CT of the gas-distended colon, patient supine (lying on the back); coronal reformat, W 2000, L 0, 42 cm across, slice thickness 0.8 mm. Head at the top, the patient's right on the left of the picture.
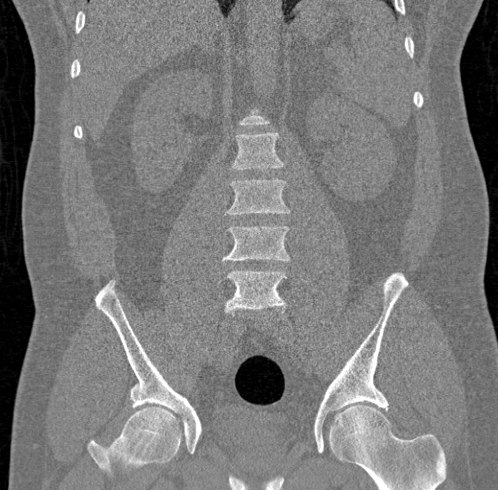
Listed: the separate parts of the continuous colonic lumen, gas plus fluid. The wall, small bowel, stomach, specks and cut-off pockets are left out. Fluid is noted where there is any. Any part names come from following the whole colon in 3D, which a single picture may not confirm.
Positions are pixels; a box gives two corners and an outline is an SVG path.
One piece of colon lumen.
| Part | Side | Place | Width |
| --- | --- | --- | --- |
| rectum near the sigmoid colon | near the midline | x1=235 y1=356 x2=283 y2=404 | 3.8 cm |